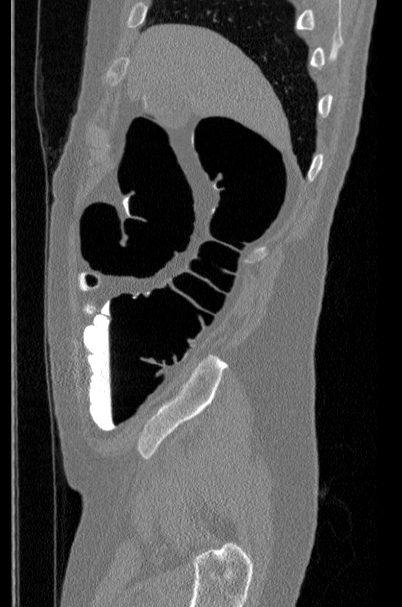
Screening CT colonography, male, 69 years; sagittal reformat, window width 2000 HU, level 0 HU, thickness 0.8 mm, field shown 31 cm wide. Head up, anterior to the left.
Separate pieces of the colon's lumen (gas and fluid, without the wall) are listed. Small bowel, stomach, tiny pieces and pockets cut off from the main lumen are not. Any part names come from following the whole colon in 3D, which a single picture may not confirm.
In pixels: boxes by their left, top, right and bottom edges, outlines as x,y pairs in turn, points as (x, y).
Position: prone, as the fluid layers on the front side.
The plane lies 13 cm right of the midline. 5 separate pieces of colon lumen.
Transverse colon at outline (139,117,166,133,190,189,194,217,185,248,173,250,172,257,153,274,139,277,92,268,82,255,80,234,82,215,93,203,106,203,114,208,119,220,118,243,122,247,129,238,124,226,126,219,148,221,130,213,130,198,136,193,133,189,123,193,118,179,126,135): 4.3 cm wide, gas-filled; some tagged residue lies along the wall. Stretch from the ascending colon to the cecum at outline (167,286,213,318,206,324,200,314,196,316,200,329,194,337,186,338,188,347,179,360,174,353,171,364,165,359,160,362,140,356,139,360,160,367,153,376,161,375,161,382,130,416,113,425,98,425,90,412,91,372,83,342,84,329,94,320,114,319,111,314,101,313,107,301,121,294,129,294,132,299,142,294,145,298,150,295,146,292): 4.8 cm wide, about 25% fluid, tagged (1450 HU), up to 25 mm deep, fluid at (l=101, t=301, r=111, b=314) and (l=83, t=320, r=114, b=425). Ascending colon at outline (183,273,188,273,198,278,215,291,222,293,224,298,221,307,213,312,202,307,189,294,179,289,174,284,173,278): 1.6 cm wide, gas only. Ascending colon at outline (209,241,216,242,238,252,234,271,224,267,219,268,223,273,234,276,228,291,219,288,206,276,191,268,191,262,201,258,198,256,201,245): 2.0 cm wide, gas only. Hepatic flexure running into the ascending colon at (l=195, t=117, r=285, b=248): 4.7 cm wide, gas-filled; some tagged residue lies along the wall.